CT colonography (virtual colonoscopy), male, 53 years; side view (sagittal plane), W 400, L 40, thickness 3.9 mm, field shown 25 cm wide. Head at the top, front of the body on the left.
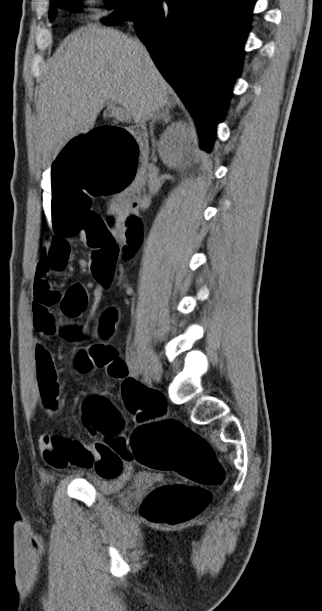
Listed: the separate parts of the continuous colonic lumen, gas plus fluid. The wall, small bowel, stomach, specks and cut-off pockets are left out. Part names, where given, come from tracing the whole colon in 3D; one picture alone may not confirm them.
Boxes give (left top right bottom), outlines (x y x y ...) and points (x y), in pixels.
Position: prone, as the fluid layers on the front side.
The plane lies 3 cm right of the midline. The open lumen of the colon shows in 4 places.
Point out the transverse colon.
Outline (99 127 117 128 132 138 136 149 133 175 123 186 106 193 95 194 81 187 88 201 81 220 74 231 59 232 46 217 44 190 40 185 43 174 72 140 85 138), 4.7 cm wide, fluid fills about 10%, tagged bright, near 370 HU, up to 10 mm deep, fluid at (40 168 52 221).
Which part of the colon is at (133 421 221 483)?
Rectum near the sigmoid colon, 3.7 cm wide, filled with gas.
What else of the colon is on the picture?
Sigmoid colon near the rectum, (87 399 117 428), 1.6 cm wide, gas only.
Rectum, (143 487 207 521), 2.7 cm wide, no fluid.